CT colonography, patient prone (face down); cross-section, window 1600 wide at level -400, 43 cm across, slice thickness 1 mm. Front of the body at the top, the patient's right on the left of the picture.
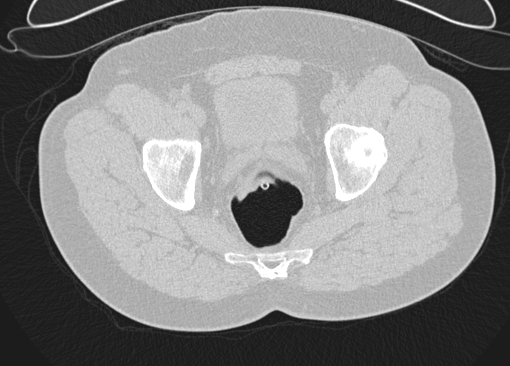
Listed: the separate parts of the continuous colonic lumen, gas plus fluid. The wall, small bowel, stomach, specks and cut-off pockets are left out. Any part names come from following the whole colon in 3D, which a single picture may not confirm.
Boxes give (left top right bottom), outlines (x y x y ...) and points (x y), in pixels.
Height: about 11 cm below the iliac crests. One piece of colon lumen.
| Part | Side | Place | Width | Content |
| --- | --- | --- | --- | --- |
| rectum | near the midline | (232 180 301 246) | 4.4 cm | gas only |